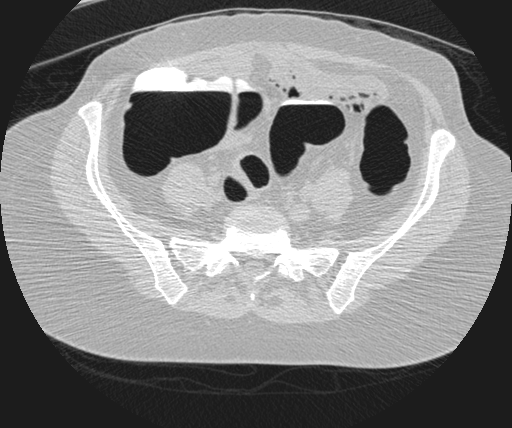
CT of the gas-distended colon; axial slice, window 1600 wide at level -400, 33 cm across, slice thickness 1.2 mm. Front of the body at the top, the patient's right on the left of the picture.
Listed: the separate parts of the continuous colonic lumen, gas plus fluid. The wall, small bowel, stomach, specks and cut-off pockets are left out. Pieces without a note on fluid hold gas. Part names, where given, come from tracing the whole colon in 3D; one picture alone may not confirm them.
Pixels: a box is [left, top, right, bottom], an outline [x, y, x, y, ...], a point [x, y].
Position: prone (face down), as the fluid layers on the front side.
Level: about 4 cm below the top of the iliac crests. Colon lumen: 6 pieces.
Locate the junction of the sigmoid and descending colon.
On the patient's left, [360, 106, 409, 194], 3.0 cm wide.
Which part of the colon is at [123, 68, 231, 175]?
Ascending colon near the cecum, 5.1 cm wide, about 20% fluid, tagged bright, near 1280 HU, up to 18 mm deep, fluid at [132, 68, 231, 94].
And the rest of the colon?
Rectosigmoid region, near the midline, [224, 178, 245, 200], 1.1 cm wide.
Cecum near the ascending colon, near the midline, [236, 87, 261, 127], 1.4 cm wide, about 10% fluid, tagged bright, near 260 HU, up to 4 mm deep, fluid at [238, 87, 256, 92].
Sigmoid colon, near the midline, outline [251, 155, 259, 159, 267, 170, 267, 182, 259, 187, 253, 184, 241, 165, 241, 161, 245, 157], 1.3 cm wide.
Sigmoid colon, on the patient's left, outline [290, 100, 331, 102, 340, 111, 344, 125, 336, 136, 326, 142, 315, 144, 303, 141, 304, 149, 294, 167, 281, 174, 272, 160, 270, 131, 283, 103], 2.8 cm wide, 5% of it is fluid, tagged (590 HU), up to 4 mm deep, fluid at [283, 100, 330, 105].